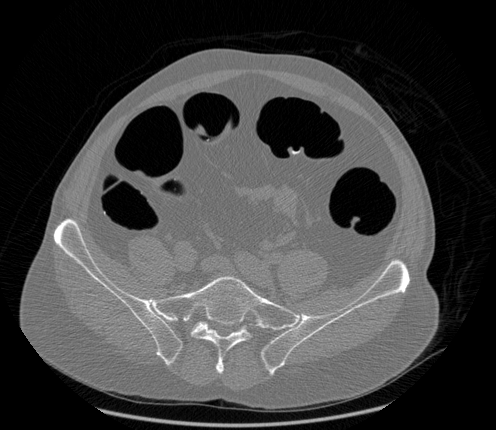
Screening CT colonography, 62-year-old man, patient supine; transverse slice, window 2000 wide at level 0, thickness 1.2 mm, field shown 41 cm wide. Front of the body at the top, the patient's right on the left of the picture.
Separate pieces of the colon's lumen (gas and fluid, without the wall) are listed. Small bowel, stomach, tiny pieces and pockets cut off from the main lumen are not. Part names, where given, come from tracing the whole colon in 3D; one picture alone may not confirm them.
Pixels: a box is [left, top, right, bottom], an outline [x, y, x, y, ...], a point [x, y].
Height: about 4 cm below the top of the iliac crests. 7 separate pieces of colon lumen.
Cecum, on the patient's right, at outline [121, 182, 128, 184, 145, 198, 156, 216, 157, 221, 152, 226, 140, 229, 129, 228, 116, 222, 107, 214, 103, 207, 102, 197]: 3.1 cm wide, gas only. Cecum, on the patient's right, at [104, 177, 116, 188]: 0.6 cm wide, filled with gas. Sigmoid colon, on the patient's right, at [115, 106, 182, 176]: 4.8 cm wide, gas-filled, no fluid. Sigmoid colon, on the patient's right, at [163, 181, 178, 190]: 0.6 cm wide, filled with gas. Sigmoid colon, on the patient's right, at [184, 93, 238, 135]: 2.8 cm wide, gas-filled, no fluid. Sigmoid colon, on the patient's left, at [257, 97, 342, 157]: 3.9 cm wide, gas-filled; some tagged residue lies along the wall. Junction of the sigmoid and descending colon, on the patient's left, at [330, 168, 395, 234]: 3.8 cm wide, gas only.
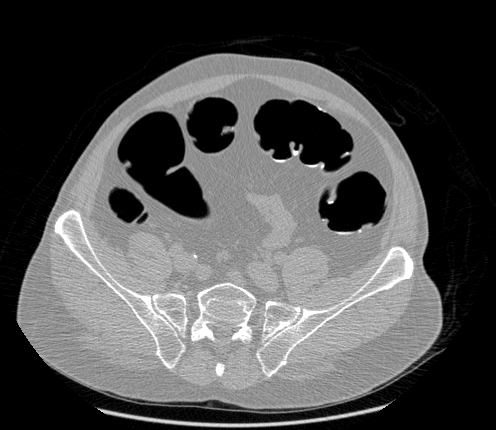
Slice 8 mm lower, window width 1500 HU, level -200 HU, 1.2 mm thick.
5 separate pieces of colon lumen.
Cecum, on the patient's right, at [109, 189, 142, 221]: 2.0 cm wide, no fluid. Sigmoid colon, on the patient's right, at outline [155, 112, 174, 118, 184, 145, 181, 161, 170, 166, 165, 175, 183, 167, 190, 173, 207, 209, 203, 216, 182, 214, 149, 194, 127, 171, 131, 162, 119, 158, 118, 148, 129, 129]: 4.6 cm wide, gas only. Sigmoid colon, on the patient's right, at [187, 98, 236, 152]: 2.8 cm wide, filled with gas. Sigmoid colon, on the patient's left, at [254, 100, 352, 170]: 3.6 cm wide, gas, with bright residue at its wall. Junction of the sigmoid and descending colon, on the patient's left, at [319, 172, 385, 230]: 3.9 cm wide, gas-filled; some tagged residue lies along the wall.
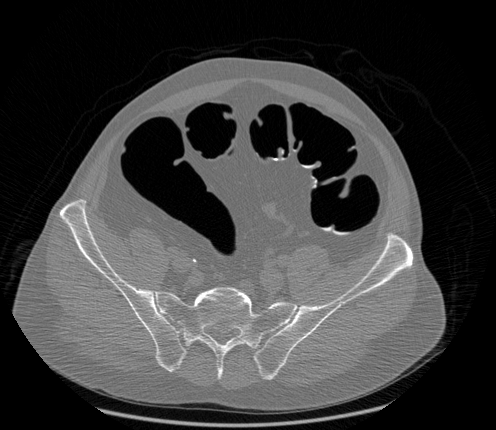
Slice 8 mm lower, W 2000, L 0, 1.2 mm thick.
5 separate pieces of colon lumen.
Sigmoid colon near the rectum, on the patient's right, at outline [158, 117, 170, 119, 180, 132, 183, 153, 172, 165, 185, 161, 200, 177, 205, 190, 227, 210, 234, 230, 230, 253, 219, 250, 208, 237, 147, 199, 125, 177, 121, 157, 127, 148, 127, 138, 140, 125]: 4.2 cm wide, gas only. Sigmoid colon, on the patient's right, at [186, 103, 235, 157]: 3.3 cm wide, gas-filled, no fluid. Sigmoid colon, near the midline, at [250, 105, 287, 157]: 2.2 cm wide, gas, with bright residue at its wall. Sigmoid colon, on the patient's left, at outline [298, 103, 315, 109, 350, 133, 354, 144, 346, 151, 355, 150, 356, 155, 344, 172, 318, 181, 313, 170, 319, 168, 322, 162, 318, 159, 309, 164, 300, 162, 298, 153, 303, 141, 300, 139, 294, 148, 296, 137, 290, 111, 290, 107]: 3.4 cm wide, gas, with bright residue at its wall. Sigmoid colon near the descending colon, on the patient's left, at [311, 175, 378, 230]: 2.7 cm wide, gas, with bright residue at its wall.